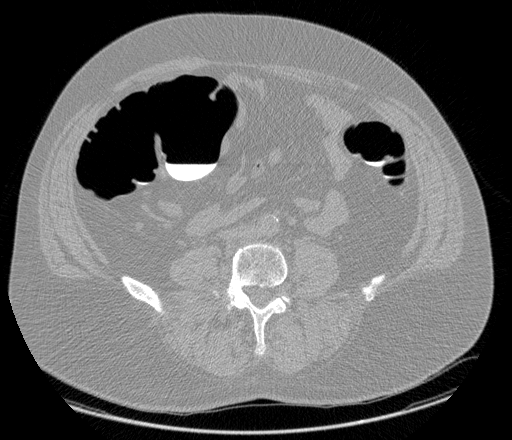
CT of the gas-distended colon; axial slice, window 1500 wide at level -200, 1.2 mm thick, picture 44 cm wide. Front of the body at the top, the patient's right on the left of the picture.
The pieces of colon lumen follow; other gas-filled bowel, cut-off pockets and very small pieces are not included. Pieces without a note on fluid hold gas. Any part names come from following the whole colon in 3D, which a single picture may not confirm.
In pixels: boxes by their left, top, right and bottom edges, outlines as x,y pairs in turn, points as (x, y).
The fluid lies against the posterior wall of the bowel, so the patient is supine (lying on the back).
Height: at the iliac crests. Colon lumen: 3 pieces.
1. Loop of colon, on the patient's right: outline (184,75,214,79,217,83,207,95,212,101,225,87,235,98,235,115,221,138,213,168,192,180,173,177,167,169,161,137,154,132,157,166,151,170,151,180,132,177,132,190,109,198,84,187,76,168,83,143,92,140,89,133,98,132,98,121,114,107,119,111,120,102,131,94,146,94,151,87); 5.6 cm wide; about 5% fluid, contrast-tagged, about 1000 HU, up to 16 mm deep, fluid at (l=166, t=162, r=215, b=180).
2. Loop of colon, on the patient's left: (l=344, t=122, r=403, b=166); 3.1 cm wide; 5% of it is fluid, contrast-tagged, about 780 HU, up to 7 mm deep, fluid at (l=366, t=159, r=382, b=166).
3. Loop of colon, on the patient's left: (l=383, t=161, r=404, b=174); 1.0 cm wide.
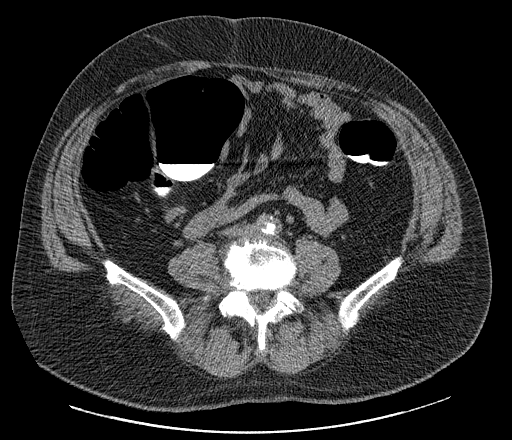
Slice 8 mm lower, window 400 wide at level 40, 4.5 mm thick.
The open lumen of the colon shows in 3 places.
1. Loop of colon, on the patient's right: (l=84, t=95, r=150, b=188); 4.4 cm wide.
2. Loop of colon, on the patient's right: (l=148, t=77, r=242, b=180); 5.9 cm wide; 10% of it is fluid, contrast-tagged, about 970 HU, up to 16 mm deep, fluid at (l=160, t=162, r=212, b=180).
3. Loop of colon, on the patient's left: (l=340, t=122, r=394, b=164); 3.4 cm wide; about 10% fluid, contrast-tagged, about 860 HU, fluid at (l=348, t=152, r=386, b=164).
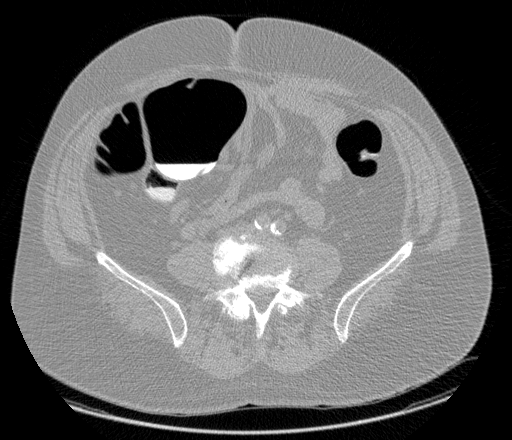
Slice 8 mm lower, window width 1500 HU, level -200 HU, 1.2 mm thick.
4 separate pieces of colon lumen.
1. Loop of colon, on the patient's right: outline (129,103,134,104,137,109,144,160,142,165,135,170,121,172,112,168,99,154,97,148,100,147,109,154,111,152,101,139,101,133,110,126,118,114,126,125,130,122,123,112,124,106); 3.0 cm wide.
2. Loop of colon, on the patient's right: (l=97, t=162, r=109, b=173); 0.6 cm wide.
3. Loop of colon, on the patient's right: (l=143, t=79, r=245, b=179); 6.7 cm wide; about 10% fluid, tagged bright, near 940 HU, up to 16 mm deep, fluid at (l=157, t=161, r=215, b=179).
4. Loop of colon, on the patient's left: (l=336, t=121, r=380, b=176); 2.3 cm wide.